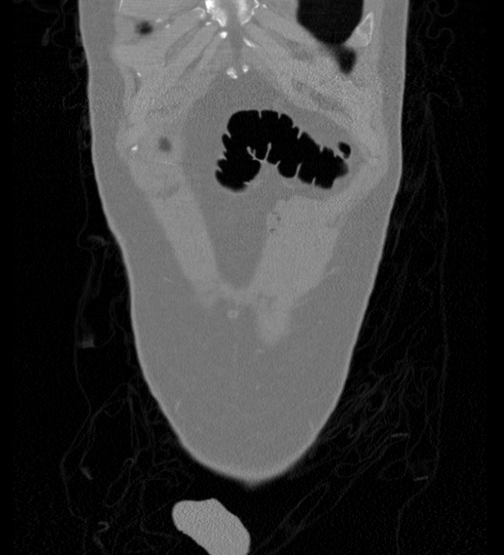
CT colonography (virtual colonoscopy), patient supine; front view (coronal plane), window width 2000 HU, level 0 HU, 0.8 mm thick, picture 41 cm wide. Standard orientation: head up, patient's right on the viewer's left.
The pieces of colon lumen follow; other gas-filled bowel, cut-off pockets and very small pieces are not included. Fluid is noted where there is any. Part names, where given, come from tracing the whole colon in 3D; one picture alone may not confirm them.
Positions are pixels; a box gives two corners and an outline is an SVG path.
2 separate pieces of colon lumen.
| Part | Side | Place | Width |
| --- | --- | --- | --- |
| loop of colon | near the midline | outline M252 110L257 111L260 119L262 111L275 112L278 119L285 115L291 121L290 127L297 129V139L305 134L320 153L325 148L341 159L342 173L324 186L316 183L314 176L310 181L300 177L299 162L294 174L285 176L278 167L280 159L275 163L268 160L272 148L268 141L263 158L256 156L255 148L245 147L251 159L259 163L253 177L235 188L222 183L217 172L223 171L219 162L227 160L228 150L223 136L231 138L228 125L234 114Z | 2.8 cm |
| loop of colon | on the patient's left | x1=340 y1=143 x2=349 y2=154 | 0.6 cm |